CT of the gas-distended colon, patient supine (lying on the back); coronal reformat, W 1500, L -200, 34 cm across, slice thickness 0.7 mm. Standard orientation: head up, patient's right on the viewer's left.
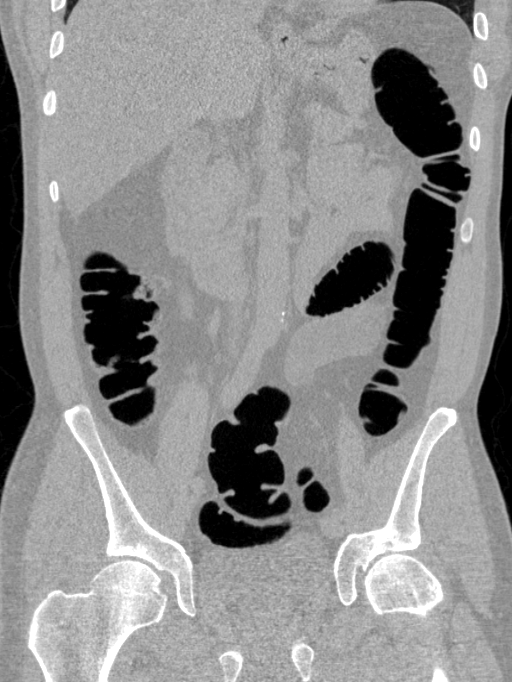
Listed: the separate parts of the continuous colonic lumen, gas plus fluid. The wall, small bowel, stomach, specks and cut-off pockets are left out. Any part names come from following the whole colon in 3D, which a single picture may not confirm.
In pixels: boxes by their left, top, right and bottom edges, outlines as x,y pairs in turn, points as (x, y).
11 separate pieces of colon lumen.
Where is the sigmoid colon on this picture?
Near the midline, outline (262,388,284,394,288,405,272,423,276,428,273,443,259,443,253,449,257,455,275,453,282,465,282,482,264,481,259,488,262,492,273,490,266,501,268,505,284,494,289,502,282,512,253,517,228,504,226,498,236,492,232,487,219,491,209,458,216,451,212,447,216,426,222,421,240,425,235,409,246,396,258,395), 3.1 cm wide, filled with gas; on the patient's left, (l=298, t=470, r=311, b=483), 0.6 cm wide, filled with gas; on the patient's left, (l=304, t=482, r=327, b=511), 1.4 cm wide, filled with gas.
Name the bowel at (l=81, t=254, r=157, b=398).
Ascending colon, 3.3 cm wide, no fluid.
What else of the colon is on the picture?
Ascending colon near the cecum, on the patient's right, outline (147,388,149,388,152,392,153,401,151,411,143,417,137,419,135,422,133,420,132,423,124,422,114,416,110,407,112,403,122,401,132,395,140,394), 1.6 cm wide, no fluid.
Sigmoid-descending junction, on the patient's left, (l=360, t=390, r=405, b=433), 2.1 cm wide, filled with gas.
Descending colon near the left colic (splenic) flexure, on the patient's left, outline (393,49,416,58,445,94,439,104,448,105,453,113,446,124,460,127,456,148,418,155,382,116,376,94,383,86,374,85,373,68,379,57), 4.0 cm wide, gas only.
Sigmoid-descending junction, on the patient's left, (l=374, t=371, r=396, b=385), 0.8 cm wide, filled with gas.
Descending colon, on the patient's left, outline (416,189,452,207,454,225,449,229,452,247,445,249,451,256,445,274,440,277,444,283,439,288,441,294,427,341,407,366,400,367,388,363,384,355,389,344,402,344,389,338,388,332,395,311,400,310,394,295,399,274,406,269,405,220), 3.1 cm wide, gas only.
Descending colon, on the patient's left, outline (455,155,457,157,453,158,452,161,460,167,468,170,468,172,463,174,464,177,469,177,468,185,465,189,461,188,454,191,453,189,439,185,438,183,428,179,429,176,423,169,425,165,448,162,450,160,449,158,441,158), 1.7 cm wide, no fluid.
Descending colon, on the patient's left, (l=423, t=184, r=460, b=201), 0.4 cm wide, gas only.